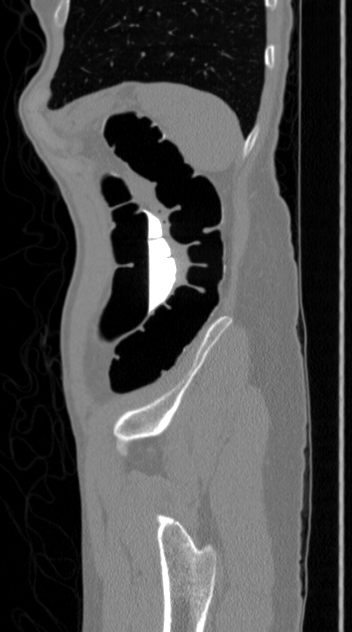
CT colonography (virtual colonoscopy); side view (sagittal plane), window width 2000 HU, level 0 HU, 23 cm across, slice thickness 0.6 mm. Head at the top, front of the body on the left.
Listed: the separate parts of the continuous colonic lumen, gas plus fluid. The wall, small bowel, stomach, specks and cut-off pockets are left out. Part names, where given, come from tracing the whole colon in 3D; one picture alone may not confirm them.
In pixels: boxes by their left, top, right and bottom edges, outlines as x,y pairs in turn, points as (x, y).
The fluid lies against the posterior wall of the bowel, so the patient is supine (face up).
The plane lies 10 cm left of the midline. Colon lumen: 3 pieces.
| Part | Place | Width | Content |
| --- | --- | --- | --- |
| transverse colon | outline (128,204,137,206,134,215,149,211,158,218,161,236,175,260,175,280,166,298,147,311,136,326,108,340,100,323,113,292,114,275,118,268,133,268,135,264,117,262,112,242,117,225,113,211) | 3.1 cm | 35% of it is fluid, contrast-tagged, about 1640 HU, up to 22 mm deep, fluid at (l=143, t=211, r=176, b=311) |
| transverse colon | (l=102, t=177, r=130, b=205) | 1.5 cm | filled with gas |
| stretch from the junction of the sigmoid and descending colon to the splenic flexure | outline (129,112,157,128,158,143,176,147,192,179,202,177,213,186,222,217,201,231,219,232,221,277,217,303,171,366,151,382,116,392,109,373,113,359,120,358,118,344,144,332,160,306,170,310,167,301,181,286,204,294,188,273,208,267,189,255,199,240,180,242,171,234,170,215,182,206,162,203,157,181,136,172,117,155,116,144,109,145,107,121) | 3.0 cm | gas only |